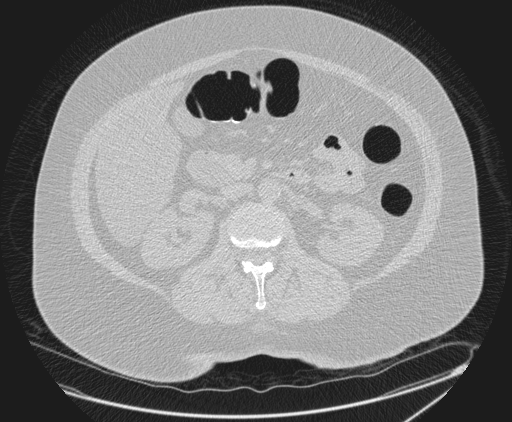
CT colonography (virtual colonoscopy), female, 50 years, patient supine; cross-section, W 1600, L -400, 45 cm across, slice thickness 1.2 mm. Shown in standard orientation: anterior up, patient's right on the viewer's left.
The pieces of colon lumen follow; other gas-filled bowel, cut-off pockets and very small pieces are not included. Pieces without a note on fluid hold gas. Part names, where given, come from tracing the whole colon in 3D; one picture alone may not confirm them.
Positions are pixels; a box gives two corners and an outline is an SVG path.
Height: about 7 cm above the iliac crests. Colon lumen: 4 pieces.
Transverse colon, on the patient's right, at x1=186 y1=71 x2=259 y2=120: 3.6 cm wide, gas-filled; some tagged residue lies along the wall. Transverse colon, near the midline, at x1=264 y1=59 x2=298 y2=116: 2.6 cm wide. Transverse colon near the left colic (splenic) flexure, on the patient's left, at x1=363 y1=126 x2=399 y2=162: 3.1 cm wide. Descending colon, on the patient's left, at x1=382 y1=184 x2=411 y2=215: 2.5 cm wide.